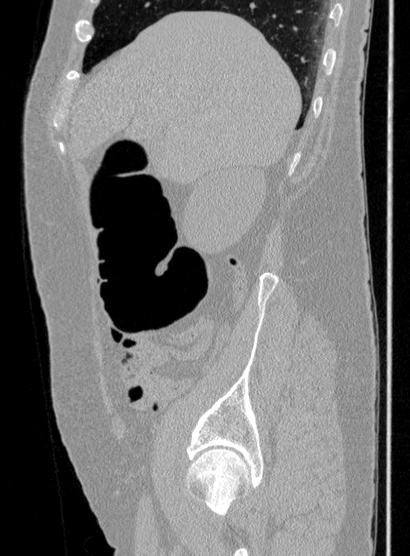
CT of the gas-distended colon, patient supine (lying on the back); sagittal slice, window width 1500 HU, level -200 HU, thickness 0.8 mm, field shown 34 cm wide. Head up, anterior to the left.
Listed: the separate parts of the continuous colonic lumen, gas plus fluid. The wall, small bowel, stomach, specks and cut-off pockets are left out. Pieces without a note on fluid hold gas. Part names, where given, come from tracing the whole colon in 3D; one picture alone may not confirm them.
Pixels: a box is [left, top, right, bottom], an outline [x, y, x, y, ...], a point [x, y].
The plane lies 9 cm right of the midline. The open lumen of the colon shows in one place.
1. Stretch from the ascending colon to the cecum: outline [123, 140, 139, 145, 146, 163, 141, 169, 113, 176, 144, 175, 156, 179, 174, 222, 175, 242, 156, 263, 154, 274, 161, 276, 174, 252, 185, 247, 202, 259, 207, 280, 204, 295, 191, 310, 165, 326, 135, 332, 118, 328, 105, 308, 101, 285, 108, 279, 100, 274, 99, 264, 105, 259, 99, 258, 97, 242, 104, 228, 93, 224, 91, 214, 95, 176, 106, 151]; 5.7 cm wide.